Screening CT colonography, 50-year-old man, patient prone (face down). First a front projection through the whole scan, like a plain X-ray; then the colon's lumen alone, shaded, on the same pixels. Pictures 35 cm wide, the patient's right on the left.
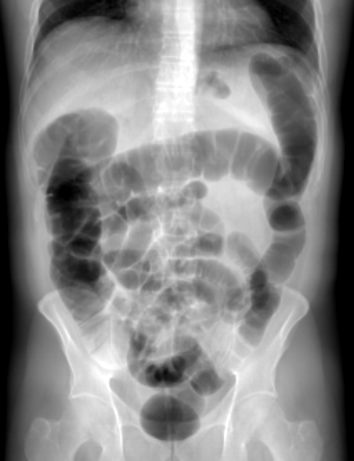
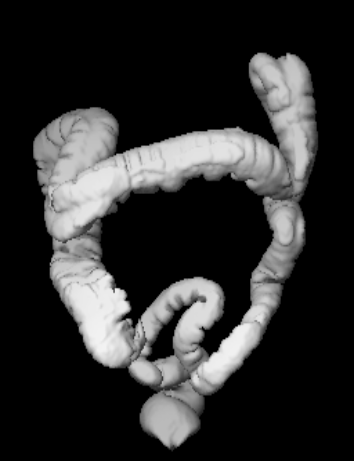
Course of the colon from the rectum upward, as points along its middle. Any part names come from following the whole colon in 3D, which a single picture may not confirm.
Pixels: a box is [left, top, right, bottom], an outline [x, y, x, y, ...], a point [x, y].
Rectum: [167, 441] to [157, 422] to [182, 406] to [185, 390].
Rectosigmoid region: [185, 390] to [157, 378] to [185, 366].
Sigmoid colon: [185, 366] to [169, 375] to [141, 370] to [143, 337] to [166, 305] to [200, 289] to [208, 313] to [185, 340] to [204, 367] to [205, 384] to [226, 360] to [252, 333].
Sigmoid-descending junction: [252, 333] to [262, 310] to [263, 293] to [266, 276].
Descending colon: [266, 276] to [284, 249] to [287, 218] to [280, 213] to [290, 180] to [299, 143] to [289, 106] to [267, 78].
Left colic (splenic) flexure: [267, 78] to [270, 71] to [292, 105].
Transverse colon: [292, 105] to [298, 143] to [293, 180] to [266, 176] to [244, 154] to [205, 154] to [168, 165] to [129, 172] to [100, 197] to [74, 224] to [63, 210] to [74, 174] to [95, 142].
Hepatic flexure: [95, 142] to [77, 129] to [57, 156].
Ascending colon: [57, 156] to [70, 193] to [80, 230] to [80, 263] to [79, 281].
Cecum-ascending junction: [79, 281] to [86, 304].
Cecum: [86, 304] to [105, 335].
Length along the centre, lowest rectum to cecum: 188 cm. Lumen volume: 1,860 mL gas, 100 mL fluid. The lumen is widest in the cecum (4.0 cm). Above the iliac crests, the splenic flexure rises 22 cm and the hepatic flexure 15 cm.